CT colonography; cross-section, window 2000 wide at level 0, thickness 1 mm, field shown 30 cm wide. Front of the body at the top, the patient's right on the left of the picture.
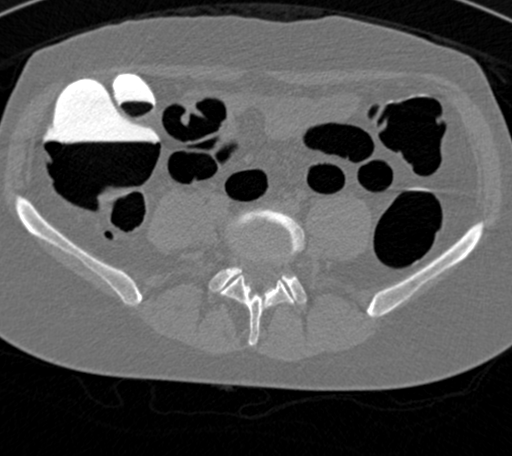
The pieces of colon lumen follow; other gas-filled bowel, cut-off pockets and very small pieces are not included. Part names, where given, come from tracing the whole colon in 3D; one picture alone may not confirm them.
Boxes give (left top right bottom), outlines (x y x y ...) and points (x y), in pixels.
The fluid lies against the anterior wall of the bowel, so the patient is prone (lying on the front).
Level: about 1 cm below the top of the iliac crests. Colon lumen: 4 pieces.
1. Cecum, on the patient's right: (45 100 159 209); 4.9 cm wide; 40% of it is fluid, contrast-tagged, about 940 HU, up to 26 mm deep, fluid at (45 100 158 144).
2. Transverse colon, on the patient's right: (122 98 150 115); 0.9 cm wide; part gas, part fluid.
3. Sigmoid-descending junction, on the patient's left: (374 192 441 266); 3.3 cm wide; gas, with bright residue at its wall.
4. Transverse colon, on the patient's left: (378 98 444 174); 2.8 cm wide; gas only.